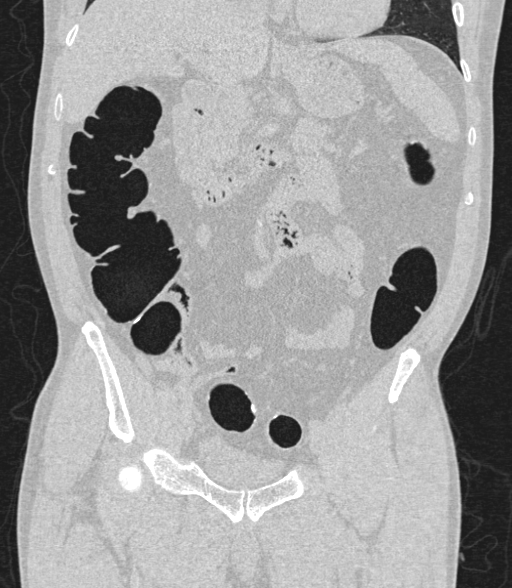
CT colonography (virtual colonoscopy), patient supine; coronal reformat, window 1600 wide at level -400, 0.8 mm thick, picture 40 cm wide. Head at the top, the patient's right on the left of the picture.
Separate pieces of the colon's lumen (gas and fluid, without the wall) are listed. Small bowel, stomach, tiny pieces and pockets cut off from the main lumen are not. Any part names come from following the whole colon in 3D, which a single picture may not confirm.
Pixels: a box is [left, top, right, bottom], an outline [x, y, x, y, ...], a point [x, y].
The open lumen of the colon shows in 6 places.
1. Ascending colon near the cecum, on the patient's right: outline [122, 86, 150, 92, 161, 110, 153, 137, 138, 156, 113, 156, 131, 164, 120, 178, 138, 169, 146, 179, 145, 196, 127, 207, 126, 218, 150, 211, 156, 222, 163, 220, 173, 244, 167, 249, 178, 250, 179, 264, 134, 318, 118, 322, 96, 295, 92, 270, 107, 266, 97, 260, 121, 245, 92, 255, 78, 244, 73, 229, 78, 222, 70, 219, 79, 214, 68, 195, 86, 191, 72, 189, 68, 171, 77, 168, 70, 160, 74, 133, 93, 138, 84, 128, 86, 119, 98, 120, 100, 102]; 4.6 cm wide; no fluid.
2. Cecum, on the patient's right: [131, 302, 180, 353]; 3.0 cm wide; filled with gas.
3. Sigmoid colon, near the midline: [209, 384, 253, 430]; 3.0 cm wide; gas, with bright residue at its wall.
4. Sigmoid colon, near the midline: [270, 416, 300, 447]; 2.3 cm wide; no fluid.
5. Descending colon near the sigmoid colon, on the patient's left: outline [417, 248, 427, 251, 433, 259, 435, 292, 424, 310, 416, 304, 413, 306, 420, 315, 405, 334, 393, 345, 379, 347, 371, 332, 377, 292, 381, 287, 397, 290, 389, 281, 393, 267, 405, 252]; 3.4 cm wide; gas-filled, no fluid.
6. Descending colon, on the patient's left: [406, 143, 433, 183]; 1.6 cm wide; filled with gas.